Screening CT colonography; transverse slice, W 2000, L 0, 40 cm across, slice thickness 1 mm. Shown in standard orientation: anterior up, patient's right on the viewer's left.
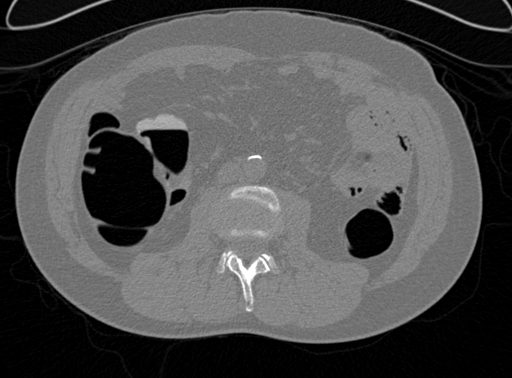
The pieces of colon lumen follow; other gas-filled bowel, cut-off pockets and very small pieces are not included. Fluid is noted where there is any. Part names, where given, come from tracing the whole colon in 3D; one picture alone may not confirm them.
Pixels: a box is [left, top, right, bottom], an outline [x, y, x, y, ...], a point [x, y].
Position: prone (face down), as the fluid layers on the anterior side.
Level: about 5 cm above the iliac crests. 3 separate pieces of colon lumen.
| Part | Side | Place | Width | Content |
| --- | --- | --- | --- | --- |
| cecum near the ascending colon | on the patient's right | [82, 132, 165, 245] | 5.3 cm | gas |
| cecum | on the patient's right | [139, 115, 187, 172] | 2.9 cm | fluid fills about 30%, contrast-tagged, about 320 HU, up to 14 mm deep, fluid at [139, 115, 186, 132] |
| descending colon | on the patient's left | [346, 209, 392, 257] | 3.4 cm | gas |